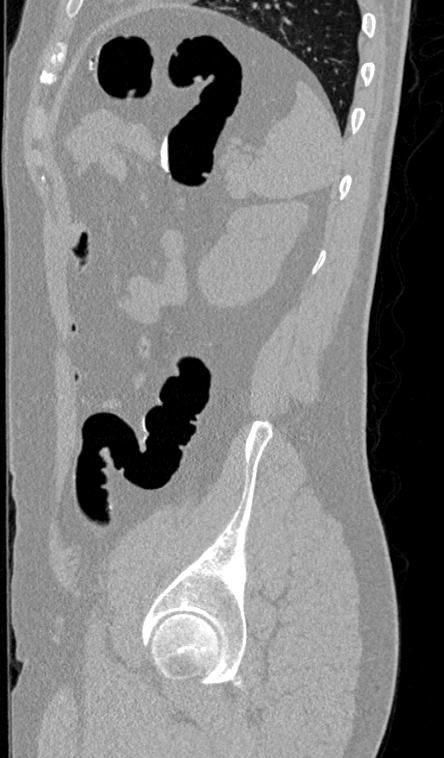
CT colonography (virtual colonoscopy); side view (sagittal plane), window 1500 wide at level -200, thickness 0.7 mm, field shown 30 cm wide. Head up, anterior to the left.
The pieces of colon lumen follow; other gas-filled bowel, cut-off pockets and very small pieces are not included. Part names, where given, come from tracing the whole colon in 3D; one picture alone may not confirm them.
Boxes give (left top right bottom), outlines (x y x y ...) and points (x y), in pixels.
Position: prone, as the fluid layers on the front side.
The plane lies 8 cm left of the midline. 3 separate pieces of colon lumen.
1. Stretch from the sigmoid colon to the descending colon: outline (184 358 196 358 203 364 209 374 209 385 207 401 193 415 195 419 188 421 194 431 185 444 177 445 181 455 176 469 162 486 144 488 127 479 123 466 115 467 109 447 102 446 97 454 105 465 99 469 105 479 99 487 106 491 104 509 108 519 91 518 80 505 76 482 85 421 99 413 117 416 133 432 138 450 145 452 150 435 146 415 163 405 161 390 168 378 180 375 178 364); 2.8 cm wide; gas-filled; some tagged residue lies along the wall.
2. Transverse colon near the splenic flexure: (98 37 152 98); 3.4 cm wide; no fluid.
3. Descending colon running into the splenic flexure: outline (202 36 216 39 236 59 241 75 240 93 216 138 209 172 200 174 204 180 198 185 187 185 174 179 171 170 162 166 161 150 164 139 200 103 200 95 215 75 211 73 204 79 196 74 189 85 177 86 171 79 169 65 171 57 178 56 177 48 184 39); 3.3 cm wide; a little fluid, tagged (900 HU), up to 6 mm deep, fluid at (161 139 169 170).